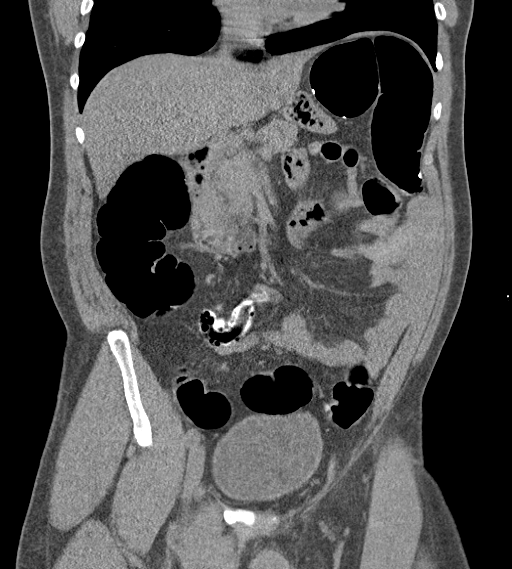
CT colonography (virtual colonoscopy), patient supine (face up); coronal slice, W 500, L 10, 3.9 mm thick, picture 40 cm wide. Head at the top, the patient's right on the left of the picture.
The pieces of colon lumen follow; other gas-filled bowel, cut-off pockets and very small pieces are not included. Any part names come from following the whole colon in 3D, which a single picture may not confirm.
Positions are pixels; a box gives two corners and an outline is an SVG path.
7 separate pieces of colon lumen.
Colonic loop, on the patient's right, at x1=97 y1=156 x2=192 y2=316: 4.5 cm wide, filled with gas. Colonic loop, on the patient's right, at x1=178 y1=381 x2=228 y2=427: 2.6 cm wide, no fluid. Colonic loop, near the midline, at x1=242 y1=366 x2=310 y2=412: 2.7 cm wide, no fluid. Colonic loop, on the patient's left, at x1=311 y1=39 x2=376 y2=116: 4.9 cm wide, gas, with bright residue at its wall. Colonic loop, on the patient's left, at outline M340 383L346 388L353 387L357 390L371 391L370 401L359 416L346 427L337 422L334 418L333 406L336 408L340 405V399L334 396V389Z: 2.1 cm wide, gas only. Colonic loop, on the patient's left, at x1=363 y1=182 x2=395 y2=213: 1.9 cm wide, gas only. Colonic loop, on the patient's left, at x1=372 y1=37 x2=431 y2=190: 4.1 cm wide, gas only.